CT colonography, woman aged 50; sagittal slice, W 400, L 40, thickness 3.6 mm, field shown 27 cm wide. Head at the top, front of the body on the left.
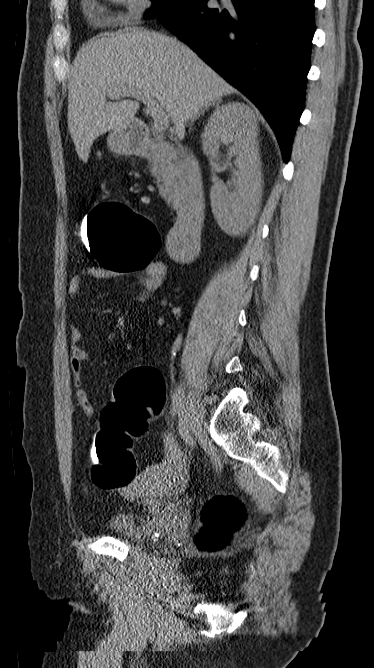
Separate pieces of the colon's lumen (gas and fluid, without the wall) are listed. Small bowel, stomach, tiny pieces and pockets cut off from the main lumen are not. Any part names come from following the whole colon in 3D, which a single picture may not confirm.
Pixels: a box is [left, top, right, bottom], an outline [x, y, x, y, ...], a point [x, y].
The fluid lies against the front wall of the bowel, so the patient is prone (face down).
The plane lies 4 cm right of the midline. The open lumen of the colon shows in 3 places.
1. Transverse colon: [81, 203, 158, 271]; 4.2 cm wide; about 5% fluid, tagged (1190 HU), up to 7 mm deep, fluid at [81, 219, 90, 249].
2. Sigmoid colon: outline [138, 368, 154, 369, 161, 376, 163, 403, 159, 410, 150, 404, 142, 406, 146, 414, 145, 428, 141, 432, 121, 430, 130, 440, 129, 445, 123, 447, 134, 463, 130, 480, 121, 485, 102, 486, 95, 482, 93, 470, 102, 468, 104, 460, 98, 457, 95, 462, 93, 443, 103, 429, 103, 412, 117, 401, 114, 390, 119, 379]; 2.7 cm wide; a little fluid, tagged (970 HU), up to 5 mm deep, fluid at [92, 443, 98, 462].
3. Rectum: outline [216, 498, 217, 500, 219, 498, 220, 500, 229, 500, 237, 504, 241, 512, 241, 517, 233, 528, 227, 529, 224, 532, 222, 544, 211, 548, 204, 546, 202, 539, 203, 534, 212, 529, 211, 525, 205, 520, 204, 511, 205, 507, 210, 505]; 2.2 cm wide; gas only.